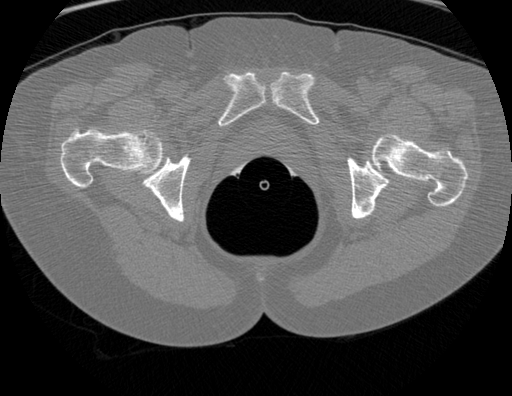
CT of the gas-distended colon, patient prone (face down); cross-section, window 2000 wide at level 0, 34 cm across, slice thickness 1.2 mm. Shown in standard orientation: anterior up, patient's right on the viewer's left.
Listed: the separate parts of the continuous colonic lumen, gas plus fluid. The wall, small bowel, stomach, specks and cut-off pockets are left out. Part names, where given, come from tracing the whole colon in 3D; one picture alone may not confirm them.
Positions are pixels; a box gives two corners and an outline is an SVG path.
Height: about 14 cm below the iliac crests. Colon lumen: one piece.
1. Rectum, across the midline: x1=207 y1=157 x2=317 y2=255; 5.6 cm wide; gas, with bright residue at its wall.